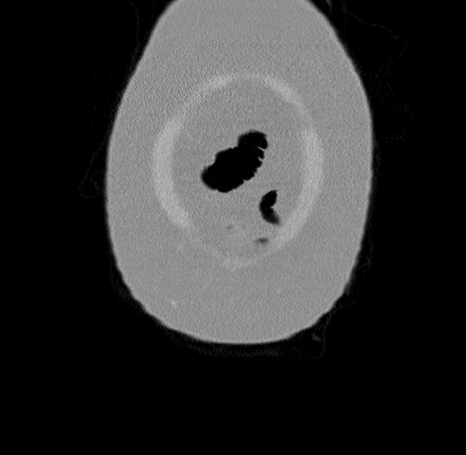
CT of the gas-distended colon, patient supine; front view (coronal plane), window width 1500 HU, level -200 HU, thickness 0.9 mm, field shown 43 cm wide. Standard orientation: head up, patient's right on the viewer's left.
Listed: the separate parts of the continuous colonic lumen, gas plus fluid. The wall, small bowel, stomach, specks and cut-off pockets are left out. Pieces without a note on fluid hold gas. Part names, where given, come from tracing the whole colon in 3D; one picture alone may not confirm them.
In pixels: boxes by their left, top, right and bottom edges, outlines as x,y pairs in turn, points as (x, y).
The open lumen of the colon shows in one place.
Transverse colon, near the midline, at outline (250,132,261,133,266,143,265,147,256,146,261,150,262,158,258,155,256,157,260,163,253,175,227,191,220,191,216,187,209,186,203,179,204,172,215,163,219,153,237,147,241,136): 3.1 cm wide.